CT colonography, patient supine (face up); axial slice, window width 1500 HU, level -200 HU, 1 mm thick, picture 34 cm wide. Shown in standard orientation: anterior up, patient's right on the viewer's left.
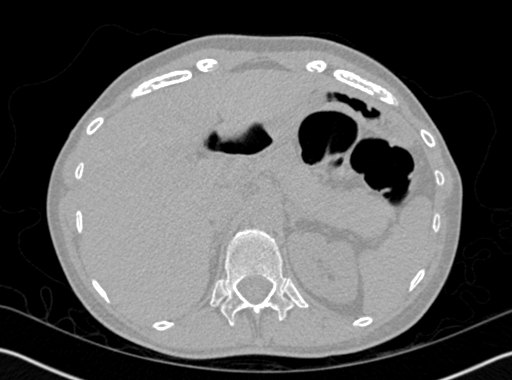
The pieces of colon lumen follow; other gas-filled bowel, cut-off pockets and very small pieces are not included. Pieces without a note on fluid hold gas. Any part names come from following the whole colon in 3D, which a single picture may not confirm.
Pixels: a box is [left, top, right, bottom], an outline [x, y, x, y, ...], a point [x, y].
Height: about 15 cm above the iliac crests. The open lumen of the colon shows in 2 places.
1. Left colic (splenic) flexure running into the transverse colon, on the patient's left: [299, 112, 356, 163]; 2.2 cm wide.
2. Descending colon running into the left colic (splenic) flexure, on the patient's left: outline [365, 139, 383, 140, 389, 147, 401, 148, 410, 155, 413, 166, 406, 175, 409, 181, 406, 191, 399, 200, 391, 201, 384, 195, 392, 190, 390, 186, 373, 188, 366, 181, 365, 174, 353, 168, 351, 155, 355, 147]; 2.7 cm wide.